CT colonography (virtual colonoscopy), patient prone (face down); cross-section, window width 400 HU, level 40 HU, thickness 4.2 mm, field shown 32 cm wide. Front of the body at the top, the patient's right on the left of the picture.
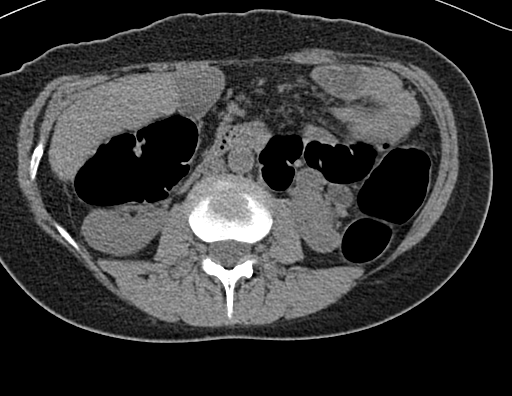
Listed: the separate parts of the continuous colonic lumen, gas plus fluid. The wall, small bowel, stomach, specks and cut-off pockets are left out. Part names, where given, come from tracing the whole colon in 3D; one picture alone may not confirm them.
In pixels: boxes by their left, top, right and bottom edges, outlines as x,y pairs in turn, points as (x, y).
Level: about 6 cm above the top of the iliac crests. 3 separate pieces of colon lumen.
| Part | Side | Place | Width | Content |
| --- | --- | --- | --- | --- |
| right colic (hepatic) flexure | on the patient's right | outline (175,118,192,123,196,139,189,157,177,161,178,165,187,166,186,172,169,188,161,187,164,196,148,200,143,195,141,200,107,204,89,202,80,196,76,179,101,147,125,135,132,136,134,142,129,152,141,160,148,140,144,134,139,139,138,133) | 3.3 cm | gas-filled, no fluid |
| descending colon | on the patient's left | (l=343, t=220, r=388, b=260) | 2.3 cm | gas-filled, no fluid |
| transverse colon | on the patient's left | (l=360, t=149, r=428, b=222) | 3.4 cm | no fluid |